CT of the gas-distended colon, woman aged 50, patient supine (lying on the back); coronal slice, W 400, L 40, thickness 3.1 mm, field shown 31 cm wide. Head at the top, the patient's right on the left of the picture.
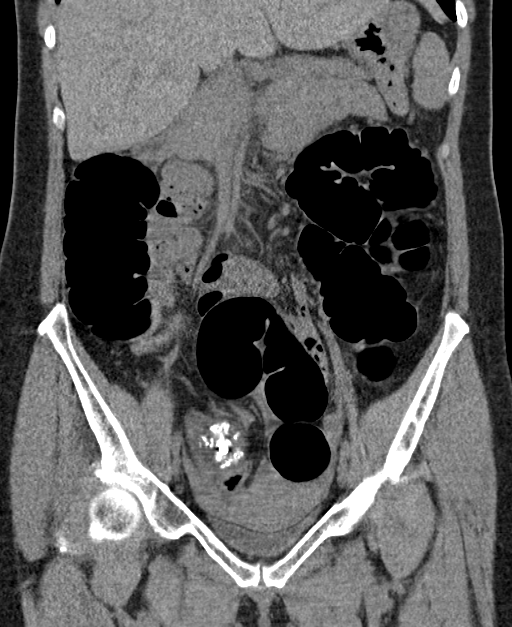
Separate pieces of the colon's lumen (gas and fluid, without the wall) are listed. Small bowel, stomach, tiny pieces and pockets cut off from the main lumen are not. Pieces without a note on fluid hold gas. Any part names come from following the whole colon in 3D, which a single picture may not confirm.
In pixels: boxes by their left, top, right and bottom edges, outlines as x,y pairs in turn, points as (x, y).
The open lumen of the colon shows in 11 places.
Loop of colon, on the patient's right, at (l=65, t=156, r=156, b=335): 4.2 cm wide. Loop of colon, near the midline, at outline (219,408,234,413,234,423,225,424,222,429,230,435,245,434,245,442,242,446,238,446,236,442,222,446,219,455,229,452,241,454,242,457,226,469,224,473,227,477,222,481,213,481,203,476,208,471,206,468,192,468,194,463,188,458,184,424,187,417,197,417,199,413,216,411): 2.4 cm wide, fluid-filled, almost no gas. Loop of colon, near the midline, at (l=198, t=299, r=273, b=394): 3.4 cm wide. Loop of colon, near the midline, at (l=266, t=321, r=326, b=420): 3.1 cm wide. Loop of colon, on the patient's left, at (l=271, t=426, r=328, b=480): 3.2 cm wide. Loop of colon, on the patient's left, at outline (367,129,383,129,388,137,401,130,407,148,417,151,418,158,427,163,433,191,421,202,389,205,372,181,376,180,376,171,395,171,395,163,380,162,352,170,338,165,333,158,328,165,318,163,319,171,338,173,330,179,334,185,354,180,355,187,372,199,378,211,363,241,358,241,363,227,353,233,351,240,346,240,310,217,299,198,288,192,287,182,302,155,323,138,349,133,361,151,362,133): 2.9 cm wide. Loop of colon, on the patient's left, at outline (310,226,327,233,332,244,342,244,336,258,349,246,355,246,374,263,380,275,394,280,403,292,403,303,414,312,414,326,406,337,364,335,349,339,336,333,331,321,337,314,325,309,323,280,299,247,304,229): 3.9 cm wide. Loop of colon, on the patient's left, at (l=361, t=351, r=387, b=374): 1.2 cm wide. Loop of colon, on the patient's left, at (l=371, t=224, r=387, b=240): 0.5 cm wide. Loop of colon, on the patient's left, at (l=395, t=224, r=425, b=247): 1.2 cm wide. Loop of colon, on the patient's left, at (l=402, t=249, r=425, b=265): 0.8 cm wide.